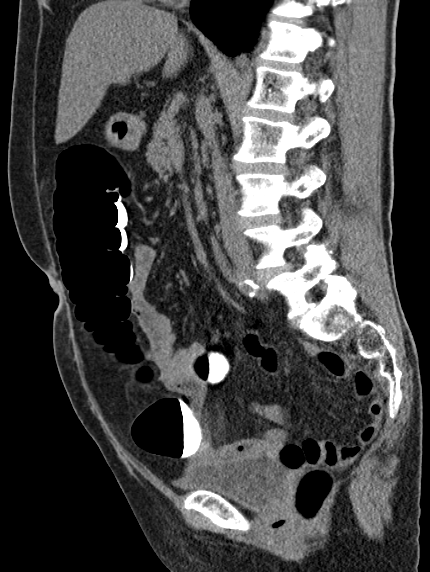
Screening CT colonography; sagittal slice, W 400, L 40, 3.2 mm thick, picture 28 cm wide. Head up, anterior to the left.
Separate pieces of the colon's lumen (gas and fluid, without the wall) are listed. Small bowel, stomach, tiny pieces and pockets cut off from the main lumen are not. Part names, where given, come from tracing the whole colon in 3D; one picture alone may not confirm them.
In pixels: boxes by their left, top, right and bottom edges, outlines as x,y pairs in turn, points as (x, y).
The fluid lies against the back wall of the bowel, so the patient is supine (face up).
The plane lies 2 cm right of the midline. Colon lumen: 4 pieces.
Loop of colon at (l=54, t=147, r=131, b=352): 3.6 cm wide, gas, with bright residue at its wall. Loop of colon at (l=133, t=399, r=200, b=456): 3.4 cm wide, fluid fills about 25%, tagged bright, near 990 HU, up to 16 mm deep, fluid at (l=177, t=399, r=200, b=456). Loop of colon at (l=198, t=358, r=226, b=377): 1.3 cm wide, fluid fills about 75%, tagged bright, near 910 HU, up to 13 mm deep, fluid at (l=207, t=358, r=226, b=377). Rectum at (l=299, t=473, r=328, b=512): 1.5 cm wide, gas only.